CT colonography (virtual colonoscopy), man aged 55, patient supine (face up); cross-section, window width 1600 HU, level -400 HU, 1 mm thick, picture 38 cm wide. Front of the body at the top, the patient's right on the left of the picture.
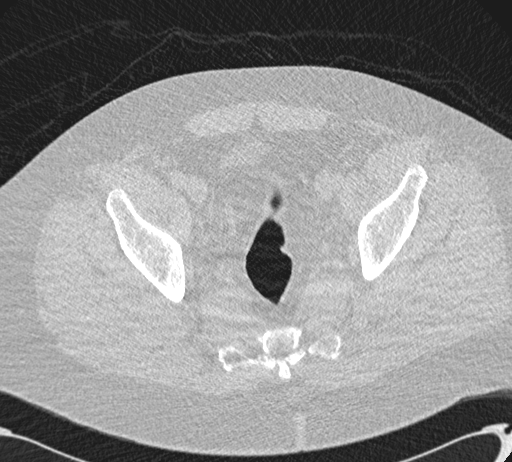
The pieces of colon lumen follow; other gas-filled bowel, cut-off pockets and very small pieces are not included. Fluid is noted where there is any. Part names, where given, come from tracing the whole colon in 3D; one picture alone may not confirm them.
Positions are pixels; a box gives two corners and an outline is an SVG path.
The slice lies about 10 cm below the iliac crests. One piece of colon lumen.
1. Rectum near the sigmoid colon, near the midline: x1=246 y1=221 x2=290 y2=302; 3.0 cm wide.